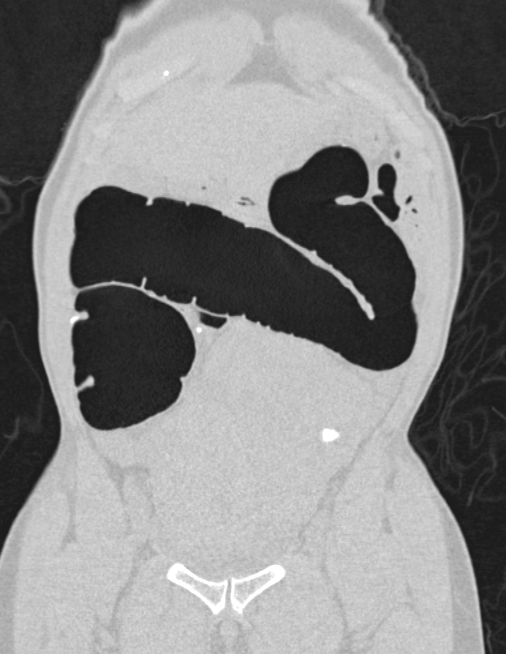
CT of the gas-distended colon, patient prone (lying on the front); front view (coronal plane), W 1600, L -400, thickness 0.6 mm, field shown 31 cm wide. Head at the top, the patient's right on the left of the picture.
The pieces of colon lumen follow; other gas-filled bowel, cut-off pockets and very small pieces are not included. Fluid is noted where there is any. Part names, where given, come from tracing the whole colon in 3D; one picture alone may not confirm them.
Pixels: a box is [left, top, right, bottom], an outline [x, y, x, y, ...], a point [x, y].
Colon lumen: 2 pieces.
Colon, across the midline, at outline [334, 146, 359, 155, 367, 184, 362, 196, 333, 200, 370, 206, 401, 241, 413, 268, 415, 336, 398, 365, 380, 370, 359, 365, 322, 342, 276, 331, 244, 312, 210, 311, 196, 303, 196, 295, 189, 302, 174, 301, 146, 289, 146, 276, 140, 285, 74, 284, 79, 205, 95, 189, 114, 187, 145, 197, 146, 206, 156, 198, 206, 206, 245, 228, 268, 232, 333, 275, 373, 320, 373, 305, 352, 279, 315, 248, 277, 230, 270, 216, 276, 181]: 5.6 cm wide. Colon, on the patient's right, at [72, 286, 194, 428]: 6.3 cm wide.